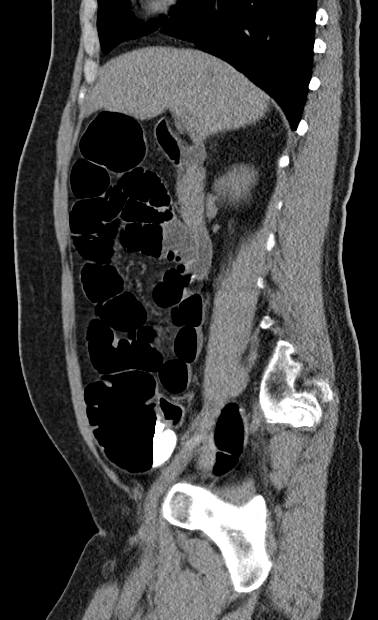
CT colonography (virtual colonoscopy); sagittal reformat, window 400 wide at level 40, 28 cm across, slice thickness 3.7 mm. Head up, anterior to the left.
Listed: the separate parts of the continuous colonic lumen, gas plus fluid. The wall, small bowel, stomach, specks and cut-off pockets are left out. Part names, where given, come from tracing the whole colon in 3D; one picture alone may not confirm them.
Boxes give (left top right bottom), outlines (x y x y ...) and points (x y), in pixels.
Patient supine (lying on the back): fluid settles along the posterior wall.
The plane lies 4 cm right of the midline. 2 separate pieces of colon lumen.
Hepatic flexure at (80 113 143 171): 3.8 cm wide, no fluid. Cecum at outline (135 371 146 373 153 380 149 384 153 393 142 402 143 406 153 404 151 412 162 424 161 429 173 433 176 439 169 457 144 469 130 469 109 456 95 433 100 425 91 424 88 414 89 409 97 410 100 404 85 398 87 386 100 383 111 389 112 379 117 375): 4.4 cm wide, about 15% fluid, tagged (1900 HU), up to 20 mm deep, fluid at (150 422 176 466).